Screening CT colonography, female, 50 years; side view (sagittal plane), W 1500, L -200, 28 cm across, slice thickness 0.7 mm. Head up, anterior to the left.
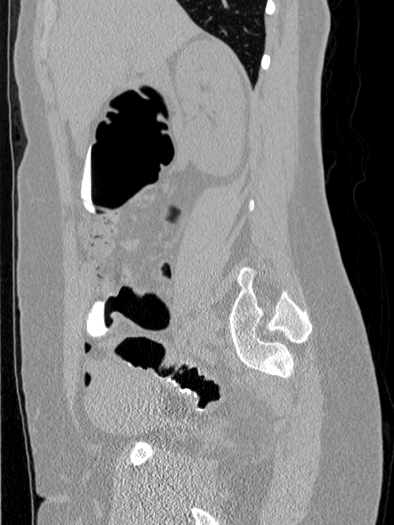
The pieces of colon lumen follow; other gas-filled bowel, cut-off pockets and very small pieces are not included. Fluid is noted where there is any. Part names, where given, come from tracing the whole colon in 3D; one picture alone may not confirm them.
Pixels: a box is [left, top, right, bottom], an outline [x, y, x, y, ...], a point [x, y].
Patient prone: fluid settles along the front wall.
The plane lies 4 cm right of the midline. The open lumen of the colon shows in 4 places.
Transverse colon running into the right colic (hepatic) flexure at outline [145, 87, 158, 93, 166, 109, 167, 116, 157, 112, 155, 120, 166, 125, 160, 132, 171, 141, 171, 160, 167, 164, 160, 162, 157, 179, 146, 183, 122, 204, 94, 204, 94, 210, 89, 211, 81, 196, 81, 186, 88, 148, 97, 142, 98, 125, 112, 122, 108, 113, 119, 113, 110, 102, 122, 93, 132, 90, 148, 100, 141, 90]: 4.7 cm wide, 5% of it is fluid, contrast-tagged, about 890 HU, up to 11 mm deep, fluid at [81, 147, 95, 212]. Sigmoid colon at outline [122, 287, 131, 289, 131, 292, 139, 298, 146, 294, 154, 295, 164, 304, 168, 312, 167, 325, 159, 329, 146, 328, 122, 312, 112, 310, 107, 313, 111, 319, 108, 326, 88, 328, 86, 325, 88, 314, 94, 304, 107, 302, 110, 297, 116, 297]: 2.2 cm wide, 20% of it is fluid, contrast-tagged, about 860 HU, up to 15 mm deep, fluid at [86, 301, 106, 328]. Sigmoid colon at outline [138, 337, 141, 337, 142, 338, 144, 337, 146, 339, 148, 339, 149, 341, 155, 342, 157, 344, 160, 344, 163, 347, 164, 353, 162, 356, 162, 358, 160, 360, 160, 362, 158, 364, 157, 371, 159, 372, 161, 375, 162, 374, 161, 371, 164, 370, 164, 374, 165, 375, 166, 374, 166, 370, 172, 368, 173, 369, 171, 370, 171, 373, 163, 376, 162, 374, 159, 375, 158, 372, 155, 370, 154, 367, 153, 368, 151, 366, 150, 367, 147, 366, 146, 368, 143, 368, 140, 365, 134, 366, 129, 360, 124, 359, 120, 354, 118, 354, 115, 351, 116, 348, 122, 343, 125, 339, 127, 338, 137, 338]: 1.9 cm wide, gas-filled; some tagged residue lies along the wall. Sigmoid colon at outline [183, 366, 186, 367, 187, 371, 195, 368, 199, 377, 203, 376, 202, 379, 206, 382, 209, 382, 210, 380, 215, 385, 217, 385, 218, 398, 209, 400, 204, 405, 204, 407, 200, 407, 198, 404, 201, 396, 198, 394, 199, 393, 189, 387, 181, 387, 179, 380, 178, 379, 177, 382, 173, 377, 177, 374, 177, 372, 179, 375, 183, 374, 186, 369, 184, 367, 183, 369]: 1.3 cm wide, gas-filled; some tagged residue lies along the wall.